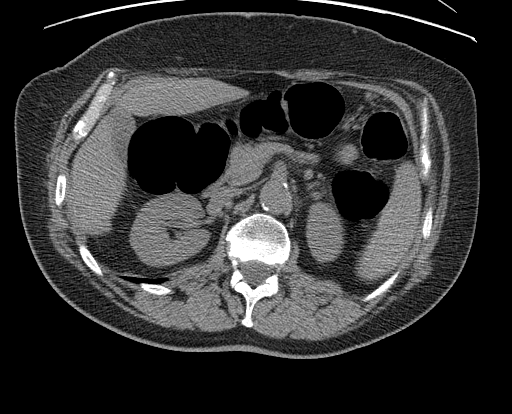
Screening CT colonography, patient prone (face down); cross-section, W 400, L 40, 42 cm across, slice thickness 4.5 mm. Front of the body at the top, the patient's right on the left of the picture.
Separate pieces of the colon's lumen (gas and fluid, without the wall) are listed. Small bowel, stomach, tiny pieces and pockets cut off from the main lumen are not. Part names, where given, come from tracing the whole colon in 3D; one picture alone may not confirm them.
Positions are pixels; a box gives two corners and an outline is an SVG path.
Height: about 9 cm above the top of the iliac crests. Colon lumen: 5 pieces.
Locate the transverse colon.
Transverse colon running into the hepatic flexure, near the midline, outline M275 98L282 113L285 123L284 126L282 128L274 129L264 126L263 123L259 121V127L254 133L244 131L242 127V118L244 113L254 105L269 102Z, 1.9 cm wide, no fluid; on the patient's left, x1=288 y1=84 x2=342 y2=137, 4.1 cm wide, gas only; on the patient's left, x1=363 y1=113 x2=404 y2=156, 3.1 cm wide, gas only.
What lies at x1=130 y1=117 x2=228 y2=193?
Hepatic flexure running into the ascending colon, 5.0 cm wide, gas-filled, no fluid.
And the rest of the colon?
Descending colon, on the patient's left, x1=335 y1=173 x2=376 y2=216, 2.4 cm wide, no fluid.